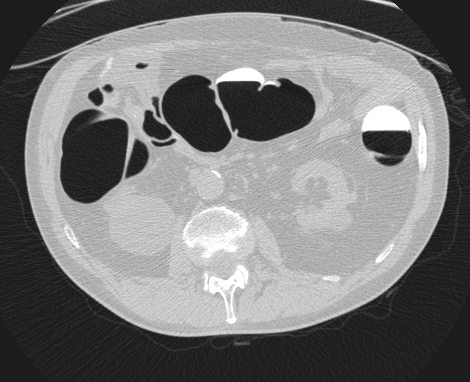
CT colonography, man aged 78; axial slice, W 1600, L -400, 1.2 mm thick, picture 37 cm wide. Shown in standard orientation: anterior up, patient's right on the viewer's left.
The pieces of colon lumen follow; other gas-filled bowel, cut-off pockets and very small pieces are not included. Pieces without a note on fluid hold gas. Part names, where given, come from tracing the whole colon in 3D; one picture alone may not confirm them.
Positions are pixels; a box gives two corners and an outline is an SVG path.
Patient prone (lying on the front): fluid settles along the anterior wall.
Height: about 8 cm above the iliac crests. The open lumen of the colon shows in 5 places.
1. Loop of colon, on the patient's right: x1=61 y1=110 x2=127 y2=202; 4.8 cm wide.
2. Loop of colon, on the patient's right: outline M137 140L143 144L146 149V161L143 167L138 172L126 176L134 144Z; 1.2 cm wide.
3. Loop of colon, near the midline: x1=162 y1=75 x2=230 y2=151; 4.0 cm wide.
4. Loop of colon, on the patient's left: x1=217 y1=68 x2=314 y2=140; 4.5 cm wide; about 10% fluid, contrast-tagged, about 690 HU, up to 15 mm deep, fluid at x1=217 y1=68 x2=274 y2=86.
5. Loop of colon, on the patient's left: x1=362 y1=105 x2=410 y2=164; 3.6 cm wide; 50% of it is fluid, tagged bright, near 760 HU, up to 22 mm deep, fluid at x1=362 y1=105 x2=410 y2=132.